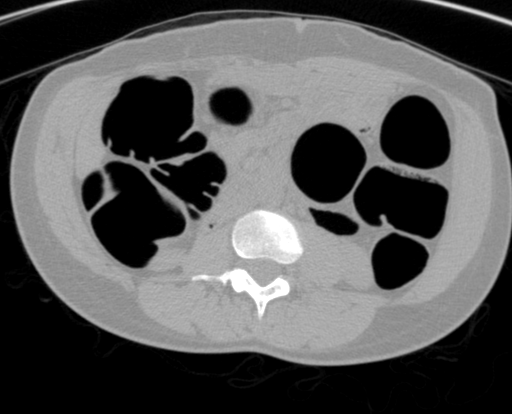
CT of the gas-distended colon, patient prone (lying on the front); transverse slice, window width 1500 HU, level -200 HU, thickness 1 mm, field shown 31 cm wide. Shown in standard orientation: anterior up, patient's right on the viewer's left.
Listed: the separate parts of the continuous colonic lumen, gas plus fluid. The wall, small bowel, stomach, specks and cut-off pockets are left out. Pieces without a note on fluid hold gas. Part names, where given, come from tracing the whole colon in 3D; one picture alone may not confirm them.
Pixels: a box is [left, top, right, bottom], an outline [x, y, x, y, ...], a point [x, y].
Height: about 6 cm above the iliac crests. 9 separate pieces of colon lumen.
1. Ascending colon near the hepatic flexure, on the patient's right: [83, 173, 101, 209]; 1.1 cm wide.
2. Ascending colon near the hepatic flexure, on the patient's right: outline [113, 162, 140, 171, 162, 201, 184, 221, 179, 233, 151, 241, 156, 249, 142, 266, 131, 266, 116, 258, 101, 242, 92, 223, 94, 214, 120, 192, 106, 169]; 3.5 cm wide.
3. Transverse colon near the hepatic flexure, on the patient's right: [103, 77, 205, 161]; 4.4 cm wide.
4. Hepatic flexure, on the patient's right: outline [206, 153, 214, 154, 224, 167, 222, 180, 209, 182, 212, 187, 217, 188, 215, 194, 206, 190, 201, 192, 210, 200, 206, 209, 201, 210, 192, 202, 181, 198, 151, 173, 154, 169, 168, 177, 170, 173, 159, 165, 180, 167, 185, 162]; 2.0 cm wide.
5. Transverse colon, near the midline: [211, 89, 249, 123]; 1.9 cm wide.
6. Sigmoid colon, on the patient's left: [292, 124, 364, 201]; 4.1 cm wide.
7. Sigmoid colon, on the patient's left: [354, 167, 446, 237]; 3.2 cm wide.
8. Descending colon, on the patient's left: [372, 234, 427, 288]; 2.8 cm wide.
9. Transverse colon, on the patient's left: [381, 96, 449, 167]; 3.7 cm wide.
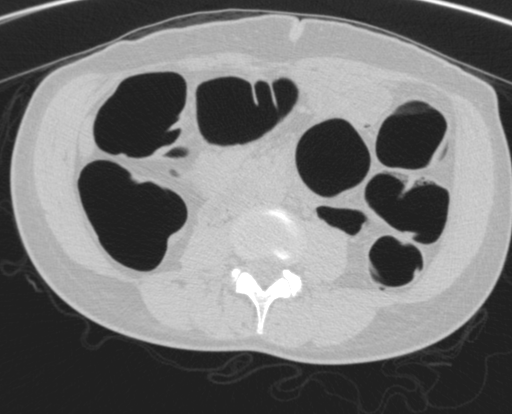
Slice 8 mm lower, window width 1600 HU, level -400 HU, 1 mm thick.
Colon lumen: 7 pieces.
1. Ascending colon near the hepatic flexure, on the patient's right: outline [96, 161, 113, 163, 125, 170, 135, 184, 151, 183, 174, 193, 184, 204, 184, 221, 167, 236, 165, 250, 154, 267, 128, 266, 113, 257, 100, 241, 79, 189, 82, 171]; 4.5 cm wide.
2. Transverse colon, on the patient's right: [94, 73, 185, 156]; 4.0 cm wide.
3. Transverse colon, near the midline: [197, 78, 296, 144]; 3.5 cm wide.
4. Sigmoid colon, on the patient's left: [297, 120, 369, 195]; 4.1 cm wide.
5. Sigmoid colon, on the patient's left: outline [383, 174, 402, 184, 399, 198, 425, 185, 434, 185, 446, 192, 445, 219, 434, 240, 417, 240, 415, 238, 419, 234, 416, 231, 393, 226, 371, 206, 366, 197, 366, 188, 374, 177]; 2.7 cm wide.
6. Descending colon, on the patient's left: [370, 237, 421, 285]; 2.2 cm wide.
7. Transverse colon, on the patient's left: [377, 103, 445, 168]; 3.2 cm wide.
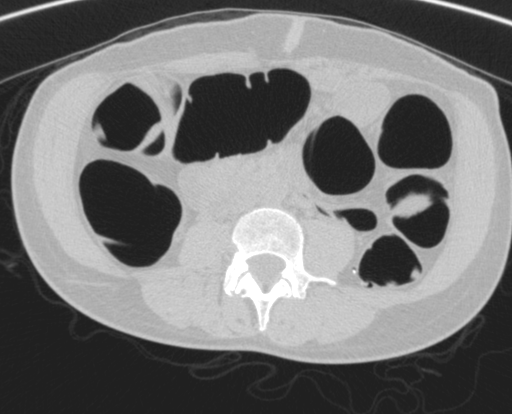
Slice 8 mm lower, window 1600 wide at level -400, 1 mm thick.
The open lumen of the colon shows in 8 places.
1. Ascending colon near the hepatic flexure, on the patient's right: [80, 161, 180, 265]; 4.3 cm wide.
2. Transverse colon, on the patient's right: [94, 84, 159, 149]; 3.1 cm wide.
3. Transverse colon, on the patient's right: [146, 135, 163, 153]; 0.6 cm wide.
4. Transverse colon, near the midline: [174, 69, 309, 161]; 4.3 cm wide.
5. Sigmoid colon, on the patient's left: [304, 117, 373, 193]; 3.8 cm wide.
6. Descending colon, on the patient's left: [360, 236, 420, 284]; 2.5 cm wide.
7. Transverse colon, on the patient's left: [379, 95, 450, 167]; 3.9 cm wide.
8. Sigmoid colon, on the patient's left: outline [415, 175, 433, 181, 446, 193, 439, 198, 447, 209, 447, 221, 441, 238, 431, 246, 422, 246, 411, 240, 396, 226, 394, 219, 409, 219, 428, 209, 434, 203, 432, 192, 429, 189, 420, 192, 410, 190, 397, 197, 393, 203, 387, 196, 390, 188, 403, 179]; 2.0 cm wide.